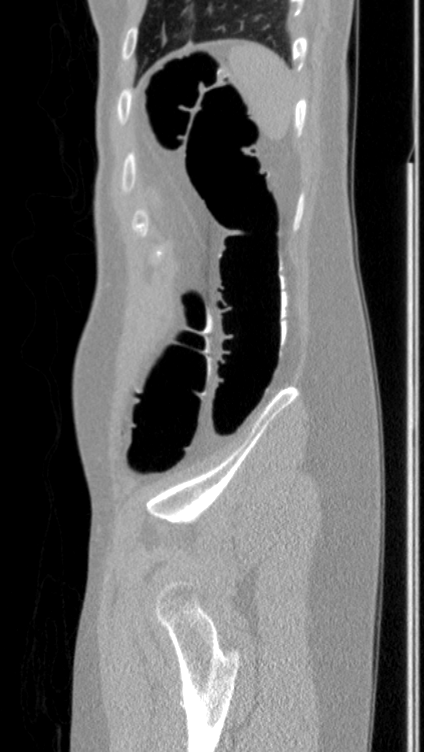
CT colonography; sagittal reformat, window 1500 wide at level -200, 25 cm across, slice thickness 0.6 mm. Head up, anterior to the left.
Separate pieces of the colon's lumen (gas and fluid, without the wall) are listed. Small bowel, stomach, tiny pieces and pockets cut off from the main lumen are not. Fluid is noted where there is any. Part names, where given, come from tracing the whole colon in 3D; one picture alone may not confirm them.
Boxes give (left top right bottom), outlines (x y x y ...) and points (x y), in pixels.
The fluid lies against the posterior wall of the bowel, so the patient is supine.
The plane lies 10 cm left of the midline. The open lumen of the colon shows in 5 places.
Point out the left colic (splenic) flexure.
Outline (194 53 206 53 215 62 215 78 209 85 198 81 197 96 192 106 177 105 178 110 188 112 188 121 183 135 179 133 175 137 180 144 169 148 154 132 147 109 146 90 153 75 163 70 167 63 188 58), 2.3 cm wide.
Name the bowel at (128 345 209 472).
Transverse colon, 3.5 cm wide, a trace of fluid.
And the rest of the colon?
Transverse colon, (178 331 207 348), 0.8 cm wide.
Transverse colon, (183 293 210 330), 1.1 cm wide, about 15% fluid, contrast-tagged, about 480 HU, up to 5 mm deep, fluid at (203 315 210 330).
Descending colon near the sigmoid colon, outline (227 85 240 97 246 117 257 131 253 143 239 150 256 159 257 172 264 175 265 187 275 204 275 251 286 296 286 330 276 365 258 402 234 430 220 433 213 417 216 392 225 380 219 374 219 363 225 364 223 356 232 352 223 347 224 341 235 336 226 333 223 325 223 314 233 307 220 291 225 288 220 263 227 248 226 238 246 233 228 228 212 214 191 181 186 151 205 93), 3.6 cm wide, a little fluid, tagged (540 HU), up to 6 mm deep, fluid at (277 259 286 346).